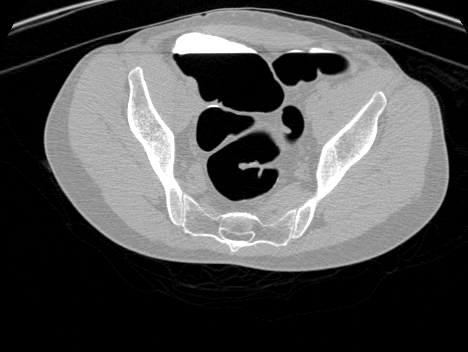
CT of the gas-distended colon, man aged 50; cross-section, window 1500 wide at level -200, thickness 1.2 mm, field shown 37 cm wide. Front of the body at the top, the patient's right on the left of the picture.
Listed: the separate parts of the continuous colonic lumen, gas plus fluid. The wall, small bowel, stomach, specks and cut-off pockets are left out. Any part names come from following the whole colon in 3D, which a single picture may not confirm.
In pixels: boxes by their left, top, right and bottom edges, outlines as x,y pairs in turn, points as (x, y).
The fluid lies against the front wall of the bowel, so the patient is prone.
The slice lies about 9 cm below the iliac crests. The open lumen of the colon shows in 5 places.
| Part | Side | Place | Width | Content |
| --- | --- | --- | --- | --- |
| cecum | near the midline | (l=174, t=33, r=283, b=111) | 4.6 cm | 25% of it is fluid, contrast-tagged, about 1260 HU, up to 19 mm deep, fluid at (l=174, t=33, r=255, b=56) |
| sigmoid colon | near the midline | outline (210,108,218,108,224,112,248,116,253,121,237,133,228,133,212,149,205,150,198,143,197,126,200,115) | 2.5 cm | gas only |
| sigmoid colon | near the midline | (l=207, t=133, r=278, b=199) | 2.4 cm | filled with gas |
| sigmoid colon | on the patient's left | (l=273, t=48, r=345, b=84) | 2.3 cm | fluid fills about 10%, tagged (560 HU), up to 5 mm deep, fluid at (l=304, t=48, r=333, b=53) |
| sigmoid colon | on the patient's left | (l=282, t=106, r=303, b=139) | 1.4 cm | gas only |